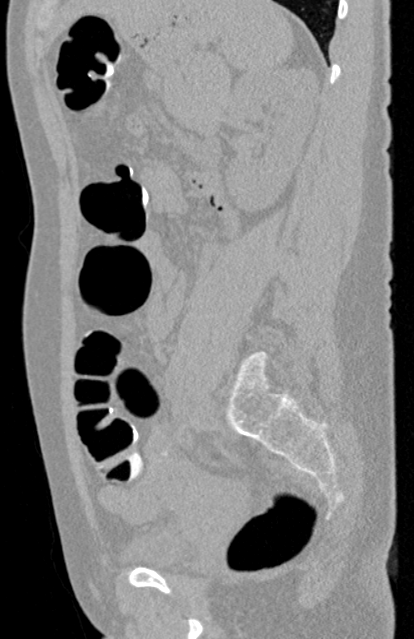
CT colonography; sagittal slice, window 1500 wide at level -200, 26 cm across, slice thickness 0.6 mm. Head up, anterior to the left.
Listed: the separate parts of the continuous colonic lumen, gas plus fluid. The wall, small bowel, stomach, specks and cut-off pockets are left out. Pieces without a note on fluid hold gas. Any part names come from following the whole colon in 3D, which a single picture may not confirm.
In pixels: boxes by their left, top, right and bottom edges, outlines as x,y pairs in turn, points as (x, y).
Patient supine (lying on the back): fluid settles along the posterior wall.
The plane lies 5 cm left of the midline. 9 separate pieces of colon lumen.
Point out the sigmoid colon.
(l=75, t=332, r=119, b=375), 2.2 cm wide; (l=75, t=380, r=109, b=403), 1.5 cm wide; outline (95,409,97,411,98,409,107,409,106,414,93,426,97,431,105,429,116,418,124,421,130,427,135,427,137,439,130,451,125,451,131,447,128,444,119,451,97,461,81,439,77,419,80,412,94,411), 1.7 cm wide, fluid fills about 5%, tagged (510 HU), fluid at (l=125, t=427, r=137, b=451); (l=79, t=246, r=150, b=314), 4.2 cm wide; outline (129,458,141,459,142,472,137,479,129,482,127,479,120,480,116,477,107,476,107,474,112,469,124,462,128,462), 1.3 cm wide, fluid fills about 50%, tagged bright, near 520 HU, up to 9 mm deep, fluid at (l=128, t=458, r=142, b=482); (l=117, t=369, r=158, b=416), 1.9 cm wide.
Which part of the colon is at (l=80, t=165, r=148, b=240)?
Transverse colon, 3.1 cm wide, fluid fills about 5%, contrast-tagged, about 860 HU, up to 5 mm deep, fluid at (l=141, t=187, r=148, b=215).
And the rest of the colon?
Splenic flexure running into the transverse colon, (l=57, t=17, r=118, b=109), 2.5 cm wide, fluid fills about 5%, tagged bright, near 500 HU, up to 7 mm deep, fluid at (l=103, t=64, r=113, b=88).
Rectum, (l=228, t=496, r=315, b=569), 3.2 cm wide.